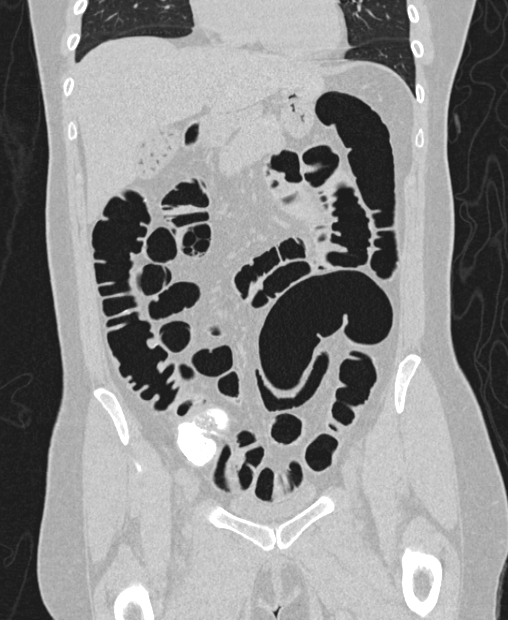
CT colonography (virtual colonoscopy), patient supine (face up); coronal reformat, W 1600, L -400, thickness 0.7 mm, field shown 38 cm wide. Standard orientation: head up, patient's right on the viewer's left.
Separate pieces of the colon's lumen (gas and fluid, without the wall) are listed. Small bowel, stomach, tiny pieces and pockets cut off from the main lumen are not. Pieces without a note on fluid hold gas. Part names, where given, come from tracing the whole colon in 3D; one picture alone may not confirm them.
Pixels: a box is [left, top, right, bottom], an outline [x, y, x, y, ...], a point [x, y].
11 separate pieces of colon lumen.
1. Ascending colon, on the patient's right: outline [131, 191, 142, 198, 149, 221, 138, 223, 146, 228, 143, 236, 135, 238, 142, 242, 140, 250, 128, 253, 131, 262, 126, 280, 128, 290, 102, 295, 100, 286, 116, 282, 97, 281, 95, 263, 105, 264, 107, 261, 94, 256, 93, 231, 98, 221, 109, 219, 104, 210, 112, 198, 126, 201, 125, 194]; 3.0 cm wide.
2. Ascending colon, on the patient's right: [103, 296, 135, 315]; 1.2 cm wide.
3. Ascending colon near the cecum, on the patient's right: outline [133, 312, 139, 321, 149, 325, 152, 336, 145, 340, 147, 347, 152, 350, 158, 345, 167, 354, 156, 364, 157, 371, 162, 373, 167, 367, 173, 366, 165, 384, 173, 382, 170, 388, 177, 389, 164, 409, 155, 407, 160, 399, 158, 393, 149, 399, 141, 396, 150, 386, 148, 383, 134, 389, 137, 383, 130, 382, 132, 375, 123, 376, 119, 368, 121, 363, 113, 354, 108, 341, 110, 331, 127, 324, 125, 321, 108, 326, 108, 321]; 2.6 cm wide.
4. Cecum, on the patient's right: [178, 422, 214, 465]; 1.9 cm wide; fluid-filled, almost no gas, tagged bright, near 1680 HU.
5. Cecum, on the patient's right: [206, 408, 227, 425]; 1.0 cm wide; fluid-filled, almost no gas, tagged bright, near 540 HU.
6. Sigmoid colon, on the patient's left: outline [342, 270, 361, 272, 384, 293, 391, 308, 387, 334, 373, 343, 353, 340, 345, 333, 349, 322, 345, 312, 334, 332, 326, 336, 315, 334, 319, 341, 297, 383, 288, 388, 275, 386, 263, 369, 259, 347, 269, 312, 294, 285]; 4.1 cm wide.
7. Sigmoid colon, near the midline: [272, 414, 300, 443]; 1.9 cm wide.
8. Sigmoid colon, on the patient's left: [306, 434, 336, 470]; 1.9 cm wide.
9. Descending colon running into the left colic (splenic) flexure, on the patient's left: outline [327, 92, 347, 94, 366, 104, 388, 132, 394, 201, 390, 225, 376, 226, 373, 215, 382, 210, 370, 208, 363, 199, 348, 158, 352, 148, 344, 144, 335, 122, 326, 125, 316, 113, 317, 101]; 3.2 cm wide.
10. Sigmoid-descending junction, on the patient's left: outline [352, 352, 361, 353, 370, 359, 375, 372, 375, 380, 363, 402, 345, 404, 353, 413, 353, 417, 349, 423, 344, 424, 333, 416, 332, 409, 337, 400, 337, 389, 347, 386, 340, 379, 340, 367, 343, 361, 361, 359, 359, 356, 351, 354]; 2.4 cm wide.
11. Descending colon, on the patient's left: [371, 232, 396, 278]; 1.7 cm wide.